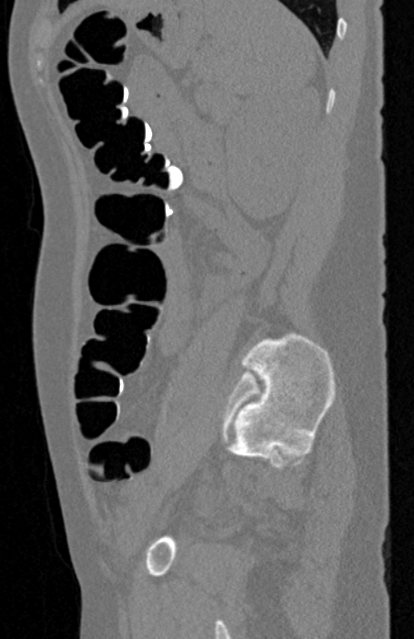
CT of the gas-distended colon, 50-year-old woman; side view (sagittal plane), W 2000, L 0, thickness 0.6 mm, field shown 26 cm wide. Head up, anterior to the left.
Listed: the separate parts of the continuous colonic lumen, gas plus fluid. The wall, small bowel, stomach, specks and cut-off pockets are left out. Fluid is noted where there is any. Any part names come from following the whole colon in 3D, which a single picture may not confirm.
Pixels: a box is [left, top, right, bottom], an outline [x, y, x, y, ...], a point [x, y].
Position: supine, as the fluid layers on the posterior side.
The plane lies 7 cm left of the midline. Colon lumen: 8 pieces.
Transverse colon at outline [84, 68, 108, 74, 104, 85, 121, 85, 121, 101, 114, 106, 121, 116, 146, 122, 151, 131, 150, 151, 140, 151, 139, 155, 146, 154, 144, 163, 154, 154, 166, 156, 169, 164, 181, 172, 181, 183, 176, 188, 144, 184, 146, 179, 142, 175, 135, 181, 112, 179, 115, 166, 107, 172, 100, 170, 95, 154, 105, 143, 98, 141, 91, 147, 83, 144, 75, 128, 81, 121, 69, 115, 59, 84, 61, 79]: 2.7 cm wide, 10% of it is fluid, contrast-tagged, about 1450 HU, up to 13 mm deep, fluid at [142, 124, 151, 152] and [162, 156, 182, 189]. Splenic flexure at [66, 41, 86, 61]: 0.8 cm wide. Splenic flexure at [74, 11, 125, 63]: 2.3 cm wide. Sigmoid colon at outline [132, 304, 157, 310, 154, 322, 142, 332, 149, 335, 150, 340, 138, 365, 122, 374, 107, 361, 92, 360, 90, 364, 94, 369, 117, 378, 117, 393, 115, 396, 77, 397, 75, 378, 83, 356, 82, 348, 91, 339, 103, 342, 107, 338, 96, 332, 97, 314, 102, 310, 129, 314, 132, 311, 128, 306]: 2.5 cm wide, gas-filled; some tagged residue lies along the wall. Sigmoid colon at [77, 402, 115, 438]: 1.9 cm wide. Sigmoid colon at [89, 244, 165, 304]: 3.0 cm wide. Sigmoid colon at [90, 437, 149, 479]: 1.6 cm wide. Transverse colon at [95, 194, 171, 244]: 2.6 cm wide, a little fluid, tagged (1240 HU), up to 5 mm deep, fluid at [164, 203, 171, 217].